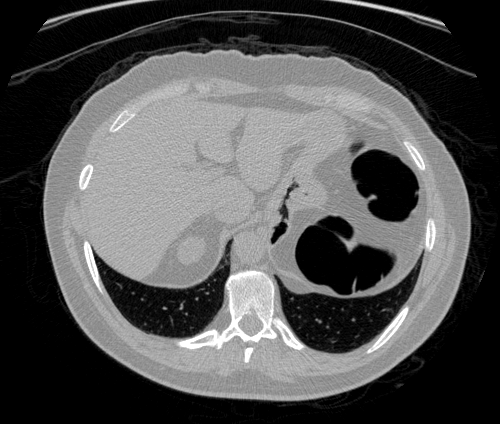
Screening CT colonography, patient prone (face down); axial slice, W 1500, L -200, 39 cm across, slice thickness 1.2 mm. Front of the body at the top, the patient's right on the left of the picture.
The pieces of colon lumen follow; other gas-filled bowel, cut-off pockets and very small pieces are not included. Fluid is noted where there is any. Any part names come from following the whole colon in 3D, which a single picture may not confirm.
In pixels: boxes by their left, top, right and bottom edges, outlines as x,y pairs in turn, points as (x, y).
Level: about 19 cm above the iliac crests. Colon lumen: 2 pieces.
| Part | Side | Place | Width |
| --- | --- | --- | --- |
| descending colon near the splenic flexure | on the patient's left | outline (329,216,338,217,351,227,350,237,335,230,332,232,349,254,361,245,382,251,391,258,390,269,385,275,382,272,373,285,356,290,356,276,351,292,343,294,327,284,310,280,300,269,296,247,301,235,308,227,318,226,319,221) | 3.8 cm |
| splenic flexure running into the transverse colon | on the patient's left | (l=352, t=150, r=418, b=220) | 3.3 cm |
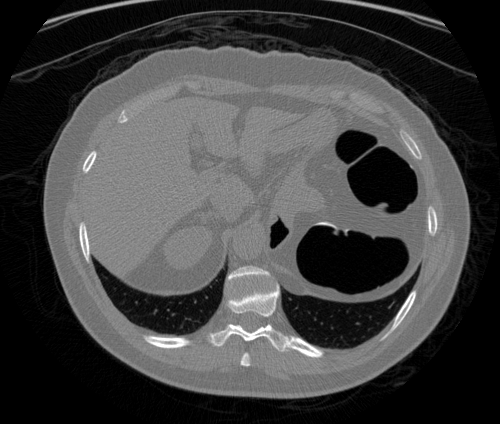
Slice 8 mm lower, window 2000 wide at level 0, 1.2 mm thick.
Colon lumen: 3 pieces.
| Part | Side | Place | Width | Content |
| --- | --- | --- | --- | --- |
| descending colon | on the patient's left | (l=297, t=226, r=407, b=293) | 4.5 cm | gas, with bright residue at its wall |
| transverse colon | on the patient's left | outline (347,131,357,131,370,135,374,137,376,141,372,146,348,163,338,155,336,150,338,138) | 2.1 cm | gas |
| transverse colon near the splenic flexure | on the patient's left | (l=347, t=147, r=416, b=212) | 4.0 cm | gas |
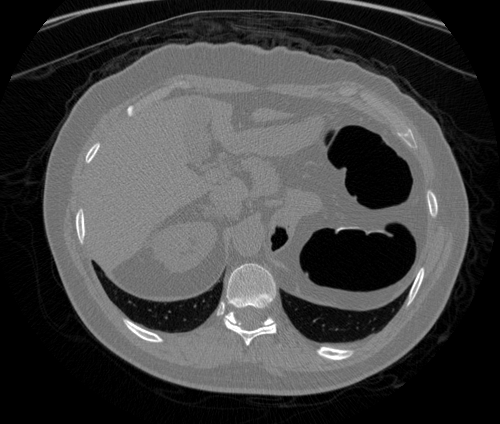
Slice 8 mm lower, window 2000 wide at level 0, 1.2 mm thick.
Colon lumen: 2 pieces.
| Part | Side | Place | Width | Content |
| --- | --- | --- | --- | --- |
| descending colon | on the patient's left | (l=300, t=224, r=415, b=290) | 4.6 cm | gas, with bright residue at its wall |
| transverse colon near the splenic flexure | on the patient's left | (l=328, t=126, r=411, b=208) | 4.4 cm | gas |